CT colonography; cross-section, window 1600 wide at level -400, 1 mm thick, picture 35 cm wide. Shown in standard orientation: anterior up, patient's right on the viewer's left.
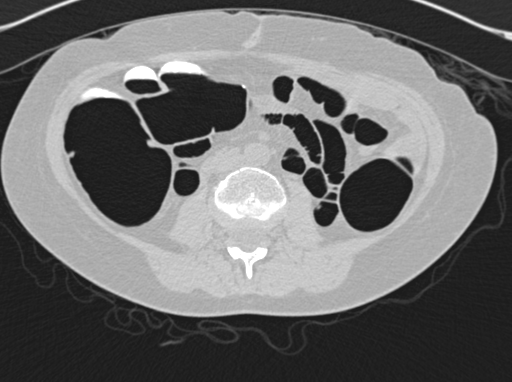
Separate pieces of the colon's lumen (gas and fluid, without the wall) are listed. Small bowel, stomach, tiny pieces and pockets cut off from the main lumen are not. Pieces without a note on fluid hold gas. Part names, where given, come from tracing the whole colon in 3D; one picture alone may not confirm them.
Boxes give (left top right bottom), outlines (x y x y ...) and points (x y), in pixels.
Position: prone, as the fluid layers on the front side.
The slice lies about 3 cm above the iliac crests. 4 separate pieces of colon lumen.
1. Ascending colon near the cecum, on the patient's right: (64 88 170 225); 5.4 cm wide; under 5% fluid, tagged bright, near 500 HU, up to 11 mm deep, fluid at (81 88 119 103).
2. Transverse colon, on the patient's right: (125 66 159 93); 1.8 cm wide; 50% of it is fluid, contrast-tagged, about 940 HU, up to 12 mm deep, fluid at (125 66 157 82).
3. Transverse colon, on the patient's right: outline (175 61 196 65 209 81 240 86 245 91 241 121 229 129 216 131 212 126 206 134 172 143 157 140 137 101 173 89 162 80 160 69); 3.8 cm wide; fluid fills about 10%, contrast-tagged, about 780 HU, up to 11 mm deep, fluid at (160 61 205 76).
4. Descending colon, on the patient's left: (340 159 411 230); 4.2 cm wide.